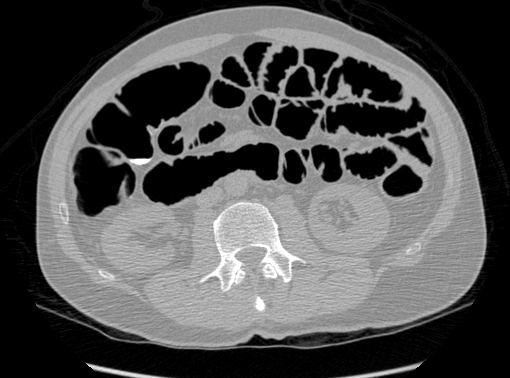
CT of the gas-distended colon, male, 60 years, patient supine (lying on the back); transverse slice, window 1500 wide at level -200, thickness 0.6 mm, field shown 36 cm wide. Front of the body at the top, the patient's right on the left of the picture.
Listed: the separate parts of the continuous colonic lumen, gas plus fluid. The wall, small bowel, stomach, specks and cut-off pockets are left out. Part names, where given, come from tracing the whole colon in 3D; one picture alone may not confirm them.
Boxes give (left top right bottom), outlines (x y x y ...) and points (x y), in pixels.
Height: about 6 cm above the iliac crests. Colon lumen: 3 pieces.
1. Ascending colon, on the patient's right: outline (85 148 97 150 108 167 127 164 134 175 130 193 127 180 129 176 126 173 118 187 117 202 104 206 92 215 83 210 79 202 83 200 75 183 75 177 79 174 74 170 74 166 79 152); 2.9 cm wide; gas only.
2. Transverse colon, on the patient's right: outline (187 62 204 66 209 79 201 96 185 110 167 119 162 117 156 127 145 125 152 148 147 162 133 163 119 148 88 139 88 130 96 139 93 119 105 105 114 104 128 117 132 115 116 96 122 94 128 82 165 66 179 70 180 64); 3.5 cm wide; under 5% fluid, tagged (1390 HU), up to 5 mm deep, fluid at (130 158 149 164).
3. Descending colon, on the patient's left: (383 166 421 195); 1.7 cm wide; filled with gas.